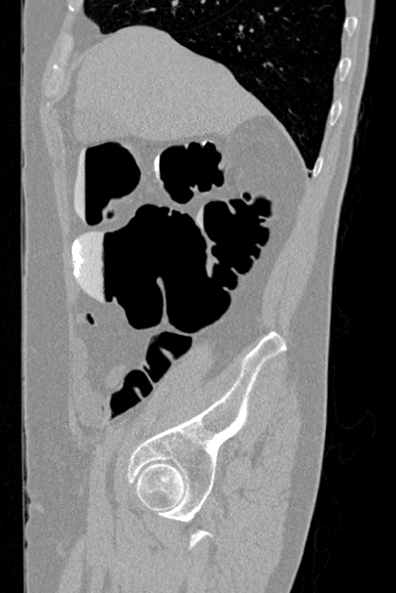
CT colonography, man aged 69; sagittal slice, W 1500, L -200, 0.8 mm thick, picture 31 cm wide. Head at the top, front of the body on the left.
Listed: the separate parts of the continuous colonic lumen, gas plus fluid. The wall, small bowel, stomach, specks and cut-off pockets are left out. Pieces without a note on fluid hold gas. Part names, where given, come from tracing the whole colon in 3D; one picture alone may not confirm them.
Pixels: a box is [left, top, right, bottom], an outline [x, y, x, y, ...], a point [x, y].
The fluid lies against the anterior wall of the bowel, so the patient is prone (lying on the front).
The plane lies 7 cm right of the midline. Colon lumen: 3 pieces.
1. Loop of colon: outline [259, 198, 269, 202, 270, 213, 257, 216, 268, 237, 254, 245, 259, 253, 248, 256, 246, 271, 229, 268, 236, 285, 221, 287, 229, 304, 196, 331, 169, 321, 160, 276, 155, 279, 160, 320, 136, 328, 115, 295, 98, 299, 71, 273, 75, 239, 116, 231, 140, 207, 152, 205, 168, 208, 168, 216, 173, 210, 192, 219, 205, 242, 204, 268, 211, 279, 220, 261, 212, 253, 217, 244, 197, 220, 200, 209, 218, 201, 234, 215, 230, 200, 250, 206]; 5.3 cm wide; 10% of it is fluid, contrast-tagged, about 280 HU, up to 29 mm deep, fluid at [197, 212, 203, 221] and [70, 232, 106, 299].
2. Loop of colon: [74, 142, 139, 224]; 4.3 cm wide; fluid fills about 15%, contrast-tagged, about 240 HU, up to 10 mm deep, fluid at [74, 150, 86, 221].
3. Loop of colon: [154, 142, 223, 203]; 3.1 cm wide; 5% of it is fluid, tagged bright, near 690 HU, up to 5 mm deep, fluid at [154, 155, 160, 177].